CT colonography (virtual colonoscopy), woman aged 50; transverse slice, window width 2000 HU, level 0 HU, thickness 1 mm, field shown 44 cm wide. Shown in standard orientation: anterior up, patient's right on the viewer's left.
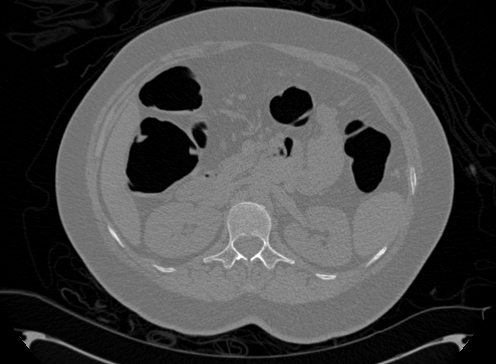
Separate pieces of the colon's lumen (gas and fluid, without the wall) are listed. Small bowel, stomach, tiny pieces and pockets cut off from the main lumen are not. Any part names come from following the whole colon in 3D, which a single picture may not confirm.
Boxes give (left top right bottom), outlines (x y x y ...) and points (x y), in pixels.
Patient supine: fluid settles along the posterior wall.
Level: about 10 cm above the top of the iliac crests. Colon lumen: 6 pieces.
Ascending colon near the right colic (hepatic) flexure, on the patient's right, at (127 118 197 198): 4.5 cm wide, under 5% fluid, not tagged, about 60 HU, up to 7 mm deep, fluid at (134 191 155 198). Transverse colon near the right colic (hepatic) flexure, on the patient's right, at (139 67 201 109): 3.5 cm wide, gas only. Right colic (hepatic) flexure, on the patient's right, at (193 124 205 146): 0.9 cm wide, gas-filled, no fluid. Transverse colon, on the patient's left, at (270 87 311 123): 2.5 cm wide, gas only. Descending colon near the left colic (splenic) flexure, on the patient's left, at (345 120 362 133): 0.7 cm wide, no fluid. Descending colon, on the patient's left, at (345 128 389 191): 3.2 cm wide, no fluid.